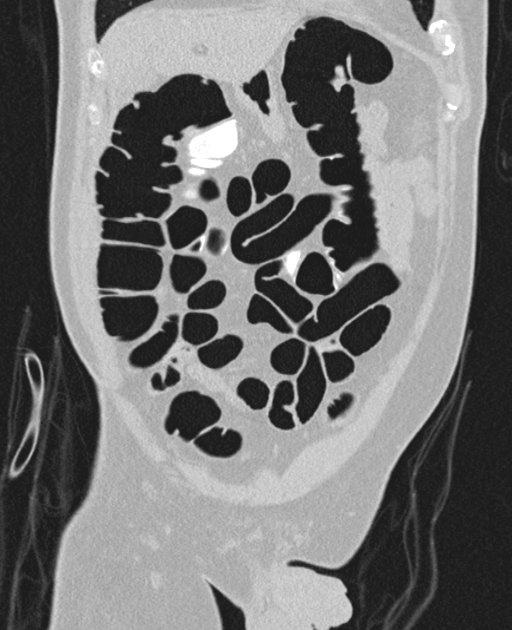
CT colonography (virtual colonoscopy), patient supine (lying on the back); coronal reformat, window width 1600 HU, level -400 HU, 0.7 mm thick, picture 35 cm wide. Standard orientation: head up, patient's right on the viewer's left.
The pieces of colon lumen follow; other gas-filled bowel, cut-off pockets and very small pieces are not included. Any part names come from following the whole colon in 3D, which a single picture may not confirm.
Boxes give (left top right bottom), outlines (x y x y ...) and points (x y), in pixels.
The open lumen of the colon shows in 11 places.
1. Right colic (hepatic) flexure running into the ascending colon, on the patient's right: outline (182 74 218 86 235 120 234 148 215 167 197 167 189 145 198 125 184 126 177 139 167 133 161 144 172 147 175 156 159 164 177 166 181 178 167 188 151 186 169 195 167 207 157 217 141 211 102 215 96 175 110 176 101 167 102 156 113 147 133 157 112 142 113 133 122 133 114 128 120 111 130 104 138 110 136 94 155 93); 3.3 cm wide; 15% of it is fluid, contrast-tagged, about 560 HU, fluid at (189 116 236 168).
2. Cecum near the ascending colon, on the patient's right: (98 245 162 289); 2.8 cm wide; filled with gas.
3. Cecum, on the patient's right: (100 296 157 340); 2.8 cm wide; no fluid.
4. Upper cecum or lowest ascending colon, on the patient's right: (102 219 164 246); 1.6 cm wide; gas-filled, no fluid.
5. Sigmoid colon, on the patient's right: (166 392 220 439); 2.7 cm wide; gas-filled, no fluid.
6. Transverse colon, on the patient's right: (167 206 206 248); 2.2 cm wide; gas-filled, no fluid.
7. Sigmoid colon, on the patient's right: (195 428 240 456); 1.5 cm wide; gas only.
8. Transverse colon, on the patient's right: (208 231 218 250); 0.6 cm wide; no fluid.
9. Left colic (splenic) flexure running into the transverse colon, on the patient's left: outline (318 18 341 21 381 42 392 63 378 82 362 82 353 75 349 52 349 78 336 64 328 81 337 93 346 84 353 90 349 112 355 113 360 169 376 229 376 248 343 272 329 254 333 249 324 243 323 230 331 219 352 221 343 215 354 188 325 182 321 163 344 155 319 155 312 148 307 134 324 124 300 124 292 108 298 103 287 100 282 82 290 41 297 29); 3.4 cm wide; almost all gas.
10. Transverse colon, on the patient's left: (296 252 333 294); 2.3 cm wide; gas, with bright residue at its wall.
11. Sigmoid colon, on the patient's left: (328 394 351 417); 0.8 cm wide; no fluid.